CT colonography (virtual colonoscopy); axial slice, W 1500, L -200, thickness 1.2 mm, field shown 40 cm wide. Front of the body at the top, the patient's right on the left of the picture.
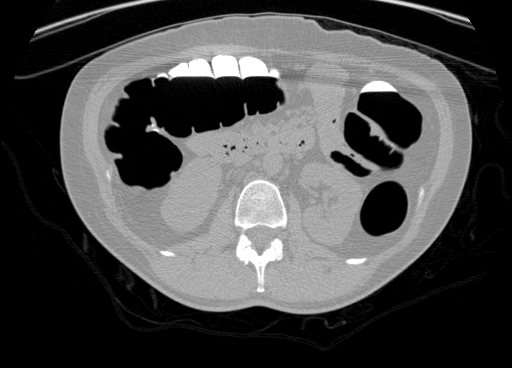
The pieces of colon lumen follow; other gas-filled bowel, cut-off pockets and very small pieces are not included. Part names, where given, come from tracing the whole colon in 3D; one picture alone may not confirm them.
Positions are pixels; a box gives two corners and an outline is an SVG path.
Position: prone (face down), as the fluid layers on the anterior side.
Height: about 9 cm above the top of the iliac crests. 4 separate pieces of colon lumen.
Transverse colon running into the hepatic flexure, on the patient's right, at outline M218 55L252 57L274 70L275 75L266 77L275 78L283 100H277L270 111L257 110L253 114H248L245 101L243 116L232 124L223 125L220 121L219 127L202 131H196L192 125L186 136L171 134L150 115L144 131L156 132L170 141L181 154L180 165L170 171L169 179L162 185L147 188L123 181L115 162L123 155L110 150L105 135L110 127L120 126L113 118L120 101L130 98L125 87L145 78L154 87L159 74L182 63L210 61Z: 5.2 cm wide, 15% of it is fluid, tagged bright, near 990 HU, up to 20 mm deep, fluid at x1=158 y1=55 x2=276 y2=80. Transverse colon, on the patient's left, at outline M349 113L355 114L367 123L369 127L368 135L377 137L379 142L381 141L387 146L390 149L388 151L389 155L393 152L401 155L400 163L396 167L380 165L349 145L344 134L345 121Z: 1.9 cm wide, no fluid. Transverse colon, on the patient's left, at outline M374 81L390 85L420 114L419 135L405 147L391 140L376 121L358 109L362 89Z: 3.0 cm wide, 10% of it is fluid, tagged bright, near 1040 HU, up to 10 mm deep, fluid at x1=362 y1=81 x2=395 y2=93. Descending colon, on the patient's left, at x1=361 y1=182 x2=406 y2=235: 3.3 cm wide, no fluid.